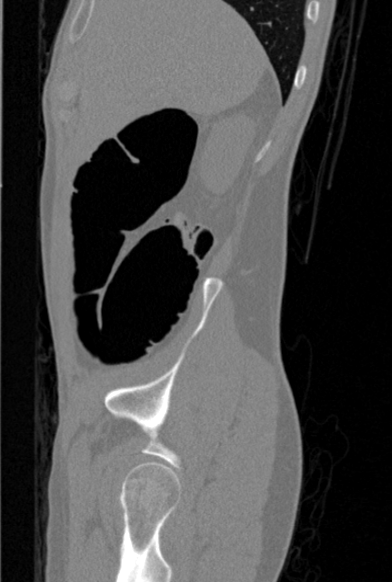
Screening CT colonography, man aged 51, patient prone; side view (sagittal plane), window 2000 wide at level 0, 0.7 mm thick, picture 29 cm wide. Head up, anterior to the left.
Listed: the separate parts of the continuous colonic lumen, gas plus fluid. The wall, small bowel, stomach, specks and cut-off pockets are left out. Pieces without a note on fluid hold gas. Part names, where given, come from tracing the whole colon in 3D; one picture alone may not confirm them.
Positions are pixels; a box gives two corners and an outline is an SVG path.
The plane lies 10 cm right of the midline. One piece of colon lumen.
1. Stretch from the hepatic flexure to the cecum: x1=71 y1=109 x2=197 y2=363; 5.5 cm wide.